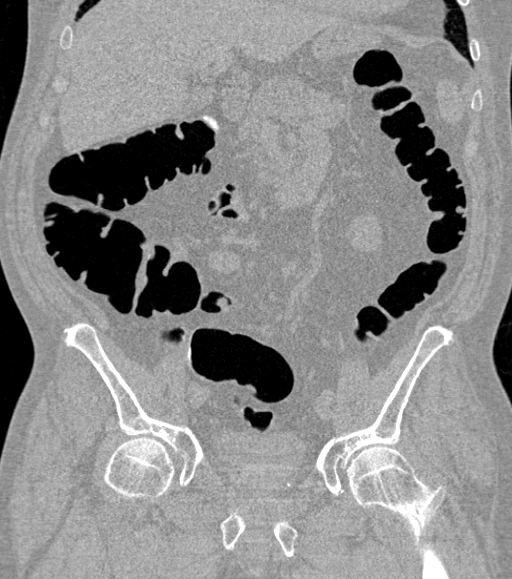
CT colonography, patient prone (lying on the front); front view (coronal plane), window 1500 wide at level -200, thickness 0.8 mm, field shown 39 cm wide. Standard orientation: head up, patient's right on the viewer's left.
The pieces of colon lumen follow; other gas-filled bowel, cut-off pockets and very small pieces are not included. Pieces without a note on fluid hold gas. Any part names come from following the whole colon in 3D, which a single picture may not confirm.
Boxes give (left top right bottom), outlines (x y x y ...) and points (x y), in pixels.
The open lumen of the colon shows in 10 places.
Colonic loop, on the patient's right, at outline (52 203 73 213 87 210 105 215 109 220 100 227 101 239 108 235 115 220 127 222 142 233 144 239 138 244 141 258 127 312 118 310 110 302 109 294 88 287 86 269 74 280 56 264 54 259 60 251 48 252 50 241 44 232 55 223 53 219 46 220 58 214 45 214): 3.9 cm wide. Colonic loop, on the patient's right, at outline (195 121 213 131 213 145 203 154 210 164 206 172 202 162 196 171 193 163 188 173 176 166 174 177 164 178 156 188 151 187 146 174 142 198 130 204 124 197 119 209 103 207 102 192 97 193 94 203 72 193 57 192 50 185 52 169 74 154 83 163 83 151 125 144 146 131 154 135 157 128 166 125 174 125 174 135 182 141 185 136 180 125): 4.1 cm wide, gas-filled; some tagged residue lies along the wall. Colonic loop, on the patient's right, at outline (156 246 168 251 168 259 161 270 163 276 166 277 176 263 186 263 194 270 199 293 195 306 191 309 174 313 168 308 162 311 153 308 148 316 136 312 139 296 149 281 147 265 154 259): 3.0 cm wide. Colonic loop, near the midline, at outline (200 329 247 336 274 350 291 371 290 391 275 401 266 401 257 396 257 389 251 383 240 384 235 377 215 380 199 373 193 366 191 344 194 333): 3.7 cm wide, gas-filled; some tagged residue lies along the wall. Colonic loop, near the midline, at outline (246 408 250 409 252 411 252 414 260 412 271 413 271 417 269 419 268 424 265 427 253 426 251 421 245 415): 1.2 cm wide. Colonic loop, on the patient's left, at (354 50 401 86): 2.7 cm wide. Colonic loop, on the patient's left, at (357 307 386 338): 1.8 cm wide. Colonic loop, on the patient's left, at outline (399 87 404 88 409 92 410 94 408 99 402 100 398 104 385 109 383 107 375 107 373 99 377 94 379 95 380 92 389 88 392 89): 1.4 cm wide. Colonic loop, on the patient's left, at outline (433 261 443 264 444 270 439 275 433 290 430 293 424 291 423 298 415 302 410 309 405 309 398 316 394 316 379 303 380 296 396 282 401 273 413 265 419 263 431 265): 2.2 cm wide. Colonic loop, on the patient's left, at outline (411 102 419 107 423 117 416 125 427 127 433 136 433 146 424 155 430 156 436 149 444 151 449 164 445 170 455 171 460 182 454 187 462 187 464 194 464 206 458 204 454 208 465 220 464 230 457 231 461 238 456 246 443 252 431 250 427 241 431 224 440 221 446 213 430 208 433 197 430 192 426 196 422 190 428 179 413 179 408 172 413 164 404 165 400 161 396 148 402 138 389 136 381 127 382 118 392 116): 2.3 cm wide.